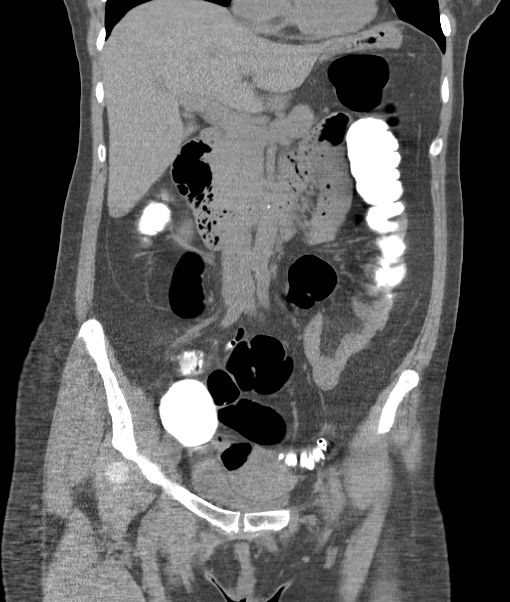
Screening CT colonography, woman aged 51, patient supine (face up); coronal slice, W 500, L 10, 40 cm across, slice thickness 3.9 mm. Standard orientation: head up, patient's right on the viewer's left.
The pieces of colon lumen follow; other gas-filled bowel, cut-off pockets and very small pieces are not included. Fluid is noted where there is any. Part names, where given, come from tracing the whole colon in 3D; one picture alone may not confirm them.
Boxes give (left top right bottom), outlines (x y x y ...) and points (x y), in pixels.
10 separate pieces of colon lumen.
1. Loop of colon, on the patient's right: (144 206 164 227); 1.3 cm wide; fluid-filled, almost no gas, tagged bright, near 1440 HU.
2. Loop of colon, on the patient's right: (162 380 215 444); 4.0 cm wide; filled with fluid, contrast-tagged, about 1740 HU.
3. Loop of colon, near the midline: (209 372 237 403); 1.7 cm wide.
4. Loop of colon, near the midline: outline (245 400 270 410 279 419 282 424 282 432 279 438 271 442 254 440 220 418 222 410 229 406 233 410 240 401); 2.6 cm wide.
5. Loop of colon, near the midline: (229 336 289 391); 2.4 cm wide.
6. Loop of colon, on the patient's left: (289 256 334 306); 2.7 cm wide.
7. Loop of colon, on the patient's left: outline (322 441 328 442 327 447 320 448 319 451 321 455 315 459 314 466 312 468 306 468 300 462 301 458 303 456 313 456 317 449 316 444); 1.0 cm wide; filled with fluid, tagged bright, near 510 HU.
8. Loop of colon, on the patient's left: (329 56 387 110); 3.6 cm wide.
9. Loop of colon, on the patient's left: (348 120 400 229); 3.4 cm wide; fluid-filled, almost no gas, contrast-tagged, about 1810 HU.
10. Loop of colon, on the patient's left: (384 240 400 255); 1.1 cm wide; filled with fluid, tagged bright, near 700 HU.